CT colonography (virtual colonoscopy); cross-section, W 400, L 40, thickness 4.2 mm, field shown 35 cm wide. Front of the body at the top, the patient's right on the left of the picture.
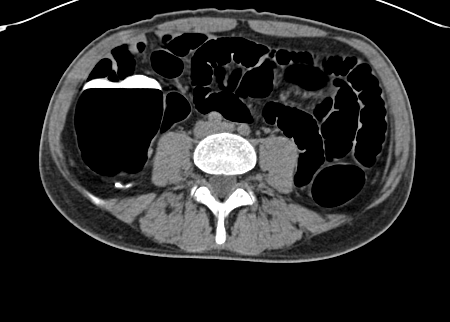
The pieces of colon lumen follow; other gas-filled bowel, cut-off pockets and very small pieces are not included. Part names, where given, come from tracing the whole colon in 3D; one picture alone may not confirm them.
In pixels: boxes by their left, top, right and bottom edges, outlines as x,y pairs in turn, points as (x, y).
The fluid lies against the front wall of the bowel, so the patient is prone (face down).
Level: at the iliac crests. 3 separate pieces of colon lumen.
Cecum, on the patient's right, at (l=76, t=75, r=161, b=172): 4.2 cm wide, about 10% fluid, tagged bright, near 520 HU, up to 13 mm deep, fluid at (l=86, t=75, r=159, b=90). Transverse colon, on the patient's left, at (l=295, t=69, r=319, b=85): 1.2 cm wide, no fluid. Sigmoid-descending junction, on the patient's left, at (l=313, t=166, r=363, b=205): 2.8 cm wide, gas-filled, no fluid.